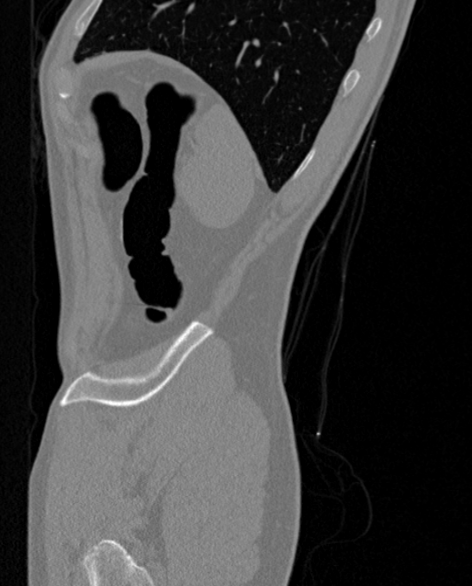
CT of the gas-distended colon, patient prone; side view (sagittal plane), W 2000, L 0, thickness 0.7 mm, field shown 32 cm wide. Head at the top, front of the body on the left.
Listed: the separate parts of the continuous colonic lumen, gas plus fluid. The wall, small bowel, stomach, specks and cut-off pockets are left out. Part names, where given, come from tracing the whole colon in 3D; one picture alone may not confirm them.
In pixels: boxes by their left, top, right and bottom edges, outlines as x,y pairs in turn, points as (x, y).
The plane lies 10 cm left of the midline. 3 separate pieces of colon lumen.
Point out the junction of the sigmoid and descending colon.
(l=146, t=309, r=165, b=321), 0.8 cm wide, gas only.
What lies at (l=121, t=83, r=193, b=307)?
Descending colon running into the left colic (splenic) flexure, 3.1 cm wide, gas-filled, no fluid.
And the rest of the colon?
Transverse colon, outline (103,94,113,95,119,107,130,113,139,127,141,139,137,169,116,190,108,188,104,181,104,146,97,117,92,110,94,99), 2.7 cm wide, gas-filled, no fluid.